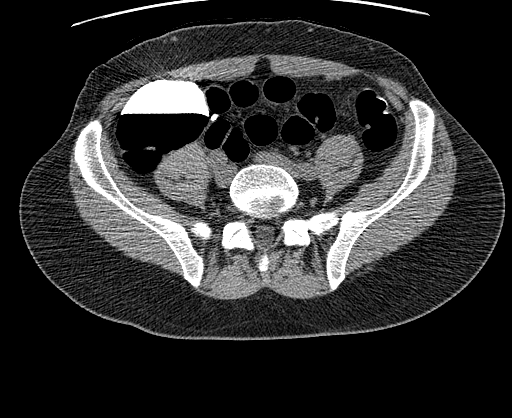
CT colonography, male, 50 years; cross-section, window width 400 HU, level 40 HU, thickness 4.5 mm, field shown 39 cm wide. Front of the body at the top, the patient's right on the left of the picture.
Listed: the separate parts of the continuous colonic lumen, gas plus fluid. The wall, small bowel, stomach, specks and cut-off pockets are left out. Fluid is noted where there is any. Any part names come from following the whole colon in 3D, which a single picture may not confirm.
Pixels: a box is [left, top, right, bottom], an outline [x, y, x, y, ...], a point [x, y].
Patient prone (lying on the front): fluid settles along the front wall.
Level: about 4 cm below the top of the iliac crests. The open lumen of the colon shows in 3 places.
| Part | Side | Place | Width | Content |
| --- | --- | --- | --- | --- |
| colon | on the patient's right | [118, 81, 208, 152] | 5.0 cm | 50% of it is fluid, tagged (1230 HU), up to 28 mm deep, fluid at [122, 81, 208, 117] |
| colon | on the patient's right | [124, 152, 159, 170] | 1.3 cm | gas |
| colon | on the patient's left | outline [364, 92, 370, 92, 374, 99, 382, 101, 384, 106, 378, 113, 390, 116, 394, 122, 395, 130, 393, 138, 389, 143, 379, 148, 372, 148, 364, 141, 364, 134, 373, 129, 373, 126, 368, 121, 361, 120, 359, 115, 358, 101] | 1.7 cm | gas |
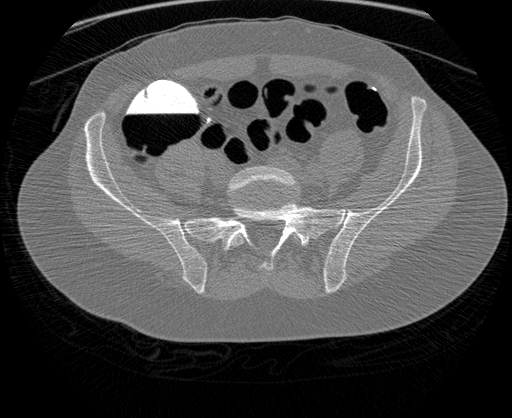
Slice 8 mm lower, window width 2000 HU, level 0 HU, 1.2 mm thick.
2 separate pieces of colon lumen.
| Part | Side | Place | Width | Content |
| --- | --- | --- | --- | --- |
| colon | on the patient's right | [122, 80, 200, 155] | 4.7 cm | 45% of it is fluid, tagged (1240 HU), up to 28 mm deep, fluid at [126, 80, 198, 116] |
| colon | on the patient's left | [346, 82, 386, 131] | 2.1 cm | gas |
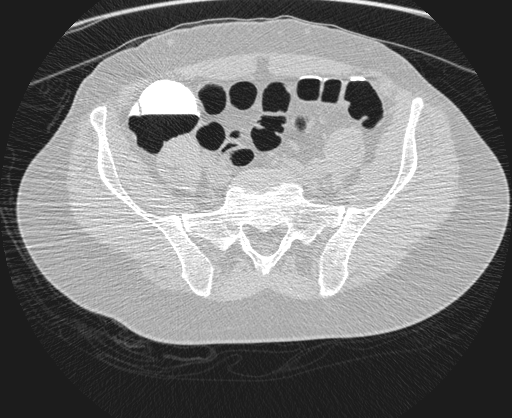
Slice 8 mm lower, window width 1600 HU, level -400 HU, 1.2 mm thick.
4 separate pieces of colon lumen.
| Part | Side | Place | Width | Content |
| --- | --- | --- | --- | --- |
| colon | on the patient's right | [129, 82, 198, 152] | 4.2 cm | 55% of it is fluid, contrast-tagged, about 1240 HU, up to 27 mm deep, fluid at [130, 82, 197, 117] |
| colon | on the patient's left | [297, 75, 321, 99] | 1.6 cm | gas |
| colon | on the patient's left | [322, 80, 340, 101] | 1.2 cm | gas |
| colon | on the patient's left | outline [352, 77, 362, 77, 374, 90, 380, 101, 381, 116, 372, 127, 363, 125, 363, 122, 369, 119, 366, 114, 355, 118, 349, 112, 351, 102, 345, 99, 345, 95] | 2.1 cm | 5% of it is fluid, tagged (1940 HU), up to 5 mm deep, fluid at [350, 77, 364, 82] |